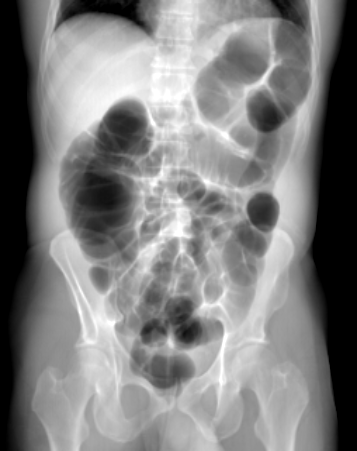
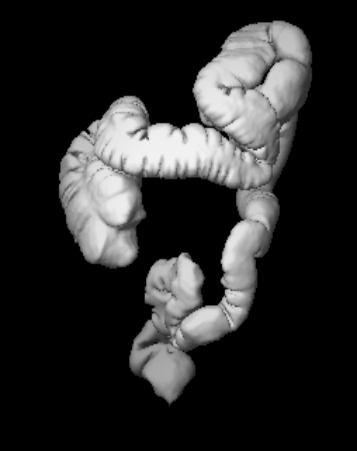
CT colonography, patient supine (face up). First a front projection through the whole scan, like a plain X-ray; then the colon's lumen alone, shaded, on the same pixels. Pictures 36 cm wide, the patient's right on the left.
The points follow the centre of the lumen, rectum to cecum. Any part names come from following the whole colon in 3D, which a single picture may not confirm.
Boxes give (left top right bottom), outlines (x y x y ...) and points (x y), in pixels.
Rectum: (170 396) to (180 366) to (148 364) to (140 348).
Rectosigmoid region: (140 348) to (167 343) to (179 331).
Sigmoid colon: (179 331) to (177 320) to (156 290) to (178 275) to (189 276) to (184 306) to (181 330) to (195 334) to (216 323) to (239 300) to (241 290).
Sigmoid-descending junction: (241 290) to (240 255) to (259 239) to (261 222).
Descending colon: (261 222) to (264 211) to (251 203) to (265 170) to (277 134) to (267 109) to (263 109) to (286 87) to (295 74) to (294 55).
Splenic flexure: (294 55) to (267 40) to (250 52).
Transverse colon: (250 52) to (237 67) to (213 90) to (234 113) to (259 136) to (253 165) to (227 168) to (196 155) to (157 155) to (122 142) to (120 129).
Hepatic flexure: (120 129) to (129 126) to (110 146).
Ascending colon: (110 146) to (91 167).
Upper cecum or lowest ascending colon: (91 167) to (94 200).
Cecum: (94 200) to (105 218) to (108 229).
Centerline length 164 cm. Gas 2,060 mL, fluid 70 mL. Most fluid lies in the splenic flexure (30 mL). Widest in the cecum, 5.1 cm. Above the top of the iliac crests, the splenic flexure rises 18 cm and the hepatic flexure 10 cm.